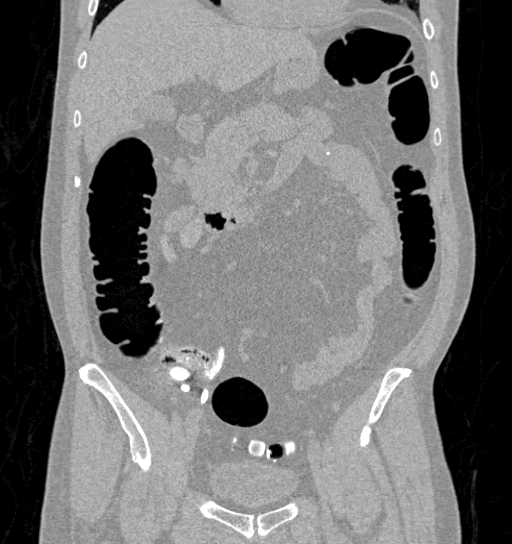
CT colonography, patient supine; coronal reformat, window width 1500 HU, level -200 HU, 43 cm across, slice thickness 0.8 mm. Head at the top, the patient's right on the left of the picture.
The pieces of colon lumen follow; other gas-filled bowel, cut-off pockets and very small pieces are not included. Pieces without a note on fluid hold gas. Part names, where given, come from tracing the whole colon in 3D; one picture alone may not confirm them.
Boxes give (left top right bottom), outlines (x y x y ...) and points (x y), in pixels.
8 separate pieces of colon lumen.
| Part | Side | Place | Width | Content |
| --- | --- | --- | --- | --- |
| stretch from the right colic (hepatic) flexure to the cecum-ascending junction | on the patient's right | (87 138 160 356) | 4.5 cm | gas |
| cecum | on the patient's right | (170 366 189 382) | 1.1 cm | filled with fluid, tagged (1820 HU) |
| sigmoid colon | near the midline | (212 378 267 426) | 3.8 cm | gas |
| sigmoid colon | near the midline | (270 445 281 456) | 0.8 cm | gas-filled; some tagged residue lies along the wall |
| splenic flexure | on the patient's left | (325 29 409 85) | 3.9 cm | gas |
| descending colon running into the splenic flexure | on the patient's left | outline (407 65 409 65 412 68 411 73 391 83 388 82 390 75 393 71) | 0.8 cm | gas |
| descending colon near the splenic flexure | on the patient's left | (389 76 428 143) | 3.2 cm | gas |
| descending colon | on the patient's left | (393 165 434 286) | 2.7 cm | gas |